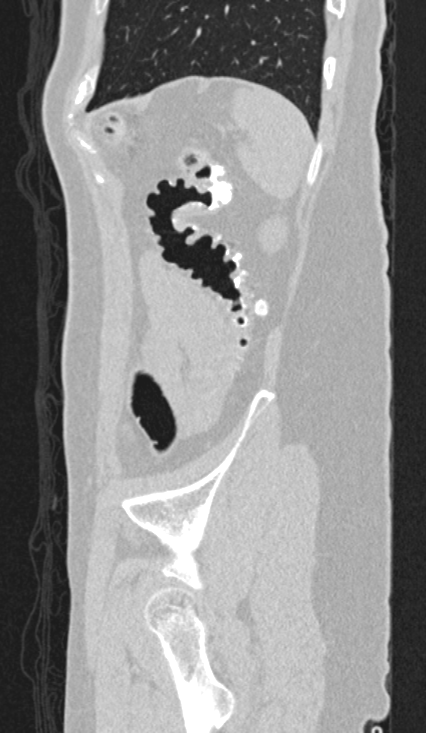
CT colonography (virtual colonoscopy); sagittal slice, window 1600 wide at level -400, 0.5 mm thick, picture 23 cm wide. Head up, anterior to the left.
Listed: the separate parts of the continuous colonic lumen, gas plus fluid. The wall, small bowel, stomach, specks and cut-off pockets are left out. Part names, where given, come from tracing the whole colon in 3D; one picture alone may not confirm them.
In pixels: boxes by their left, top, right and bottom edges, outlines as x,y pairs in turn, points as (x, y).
Patient supine (face up): fluid settles along the back wall.
The plane lies 9 cm left of the midline. Colon lumen: 2 pieces.
| Part | Place | Width | Content |
| --- | --- | --- | --- |
| descending colon | outline (163,180,170,187,182,180,184,189,194,187,199,195,210,189,230,189,229,201,219,201,216,207,211,207,199,199,189,199,173,208,169,218,176,233,182,234,187,228,193,231,184,238,187,246,208,236,212,250,219,244,224,247,222,261,234,263,227,276,239,294,235,299,224,297,210,284,204,286,202,277,192,277,192,267,180,267,177,262,163,257,165,247,159,243,162,237,154,232,150,220,156,212,147,204,151,193,160,194,158,184) | 1.6 cm | 5% of it is fluid, contrast-tagged, about 1290 HU, up to 13 mm deep, fluid at (l=209, t=189, r=231, b=207) |
| descending colon | (l=196, t=164, r=225, b=179) | 0.8 cm | fluid fills about 65%, contrast-tagged, about 940 HU, up to 10 mm deep, fluid at (l=208, t=164, r=225, b=179) |